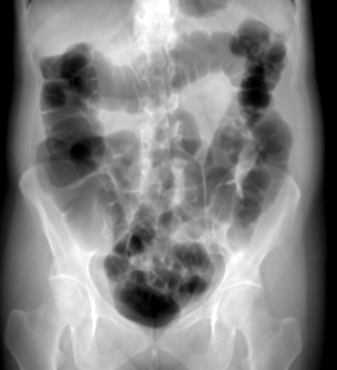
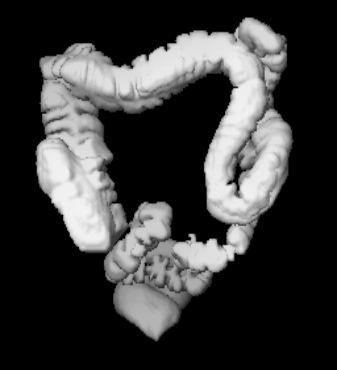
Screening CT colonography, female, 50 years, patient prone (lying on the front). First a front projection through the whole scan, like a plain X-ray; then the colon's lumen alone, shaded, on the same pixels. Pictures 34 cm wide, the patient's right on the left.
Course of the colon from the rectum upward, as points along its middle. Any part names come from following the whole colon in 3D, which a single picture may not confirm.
Boxes give (left top right bottom), outlines (x y x y ...) and points (x y), in pixels.
Rectum: (155 330), (143 305), (144 289), (163 289).
Upper rectum or lowest sigmoid colon: (163 289), (183 266), (151 252).
Sigmoid colon: (151 252), (141 234), (153 213), (145 234), (123 256), (115 265), (149 270), (186 284), (203 261), (185 253), (210 256), (239 240).
Junction of the sigmoid and descending colon: (239 240), (248 212), (257 178), (257 162).
Descending colon: (257 162), (229 140), (251 119), (261 81), (265 45), (252 46).
Left colic (splenic) flexure: (252 46), (253 34), (276 53), (269 66).
Transverse colon: (269 66), (255 100), (266 131), (276 154), (259 190), (231 207), (218 172), (233 135), (253 102), (244 65), (210 52), (176 70), (142 90), (103 83), (95 78).
Hepatic flexure: (95 78), (72 61), (70 73).
Ascending colon: (70 73), (67 111), (74 148), (74 158).
Cecum-ascending junction: (74 158), (86 185).
Cecum: (86 185), (86 220), (84 223).
Centerline length 179 cm. Gas 1,560 mL, fluid 140 mL. Widest in the cecum, 4.5 cm. Above the iliac crests, the splenic flexure rises 12 cm and the hepatic flexure 10 cm. The transverse colon reaches down to 5 cm below the iliac crests.